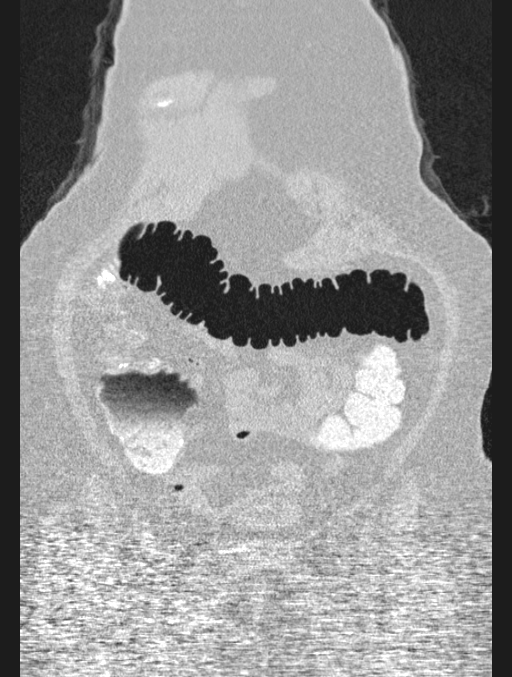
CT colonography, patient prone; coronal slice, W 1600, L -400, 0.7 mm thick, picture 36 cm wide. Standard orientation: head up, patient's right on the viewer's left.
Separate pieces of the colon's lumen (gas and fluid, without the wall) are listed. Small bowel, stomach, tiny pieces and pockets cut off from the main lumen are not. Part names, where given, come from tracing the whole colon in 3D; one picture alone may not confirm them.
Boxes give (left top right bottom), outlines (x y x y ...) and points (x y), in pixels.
The open lumen of the colon shows in 4 places.
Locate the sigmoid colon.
On the patient's left, outline (379 345 394 353 399 369 395 377 404 388 402 399 393 405 401 416 398 427 386 439 368 446 317 445 313 438 322 423 334 416 343 420 346 399 367 395 355 387 356 371 365 368 361 358), 3.4 cm wide, fluid-filled, almost no gas, contrast-tagged, about 360 HU.
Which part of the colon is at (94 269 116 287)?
Transverse colon near the hepatic flexure, 1.0 cm wide, fluid-filled, almost no gas, tagged bright, near 570 HU.
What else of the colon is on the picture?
Cecum, on the patient's right, (95 359 197 473), 5.3 cm wide, part gas, part fluid.
Transverse colon, across the midline, outline (160 222 171 222 173 235 180 231 177 242 187 230 192 239 209 239 216 254 208 263 221 261 218 271 226 272 218 282 225 284 223 294 237 274 258 299 261 285 271 294 277 287 281 296 284 284 294 288 294 279 304 284 311 279 314 288 329 279 338 290 337 276 360 270 370 284 370 274 384 270 404 274 405 293 411 284 419 288 428 328 416 339 408 328 399 341 374 329 357 334 343 326 336 336 318 330 304 340 296 334 292 345 282 337 273 345 268 338 260 348 250 336 244 345 231 335 215 337 204 319 187 320 190 311 180 318 182 310 174 314 174 303 164 303 160 275 149 290 137 285 138 276 131 283 130 273 126 279 120 275 120 248 129 231 138 226 138 240 149 225 153 234), 3.8 cm wide, no fluid.